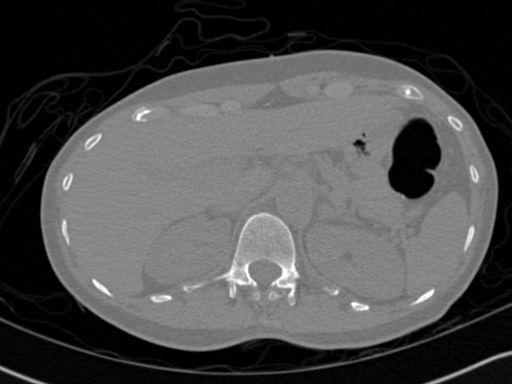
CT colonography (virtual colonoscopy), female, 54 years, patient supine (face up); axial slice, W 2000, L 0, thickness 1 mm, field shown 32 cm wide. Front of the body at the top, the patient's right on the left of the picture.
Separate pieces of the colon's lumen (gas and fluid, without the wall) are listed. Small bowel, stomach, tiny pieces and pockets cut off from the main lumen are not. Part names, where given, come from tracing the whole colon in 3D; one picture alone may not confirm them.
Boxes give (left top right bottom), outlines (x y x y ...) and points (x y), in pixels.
Height: about 14 cm above the top of the iliac crests. Colon lumen: one piece.
1. Colonic loop, on the patient's left: (389 119 440 197); 2.6 cm wide; filled with gas.